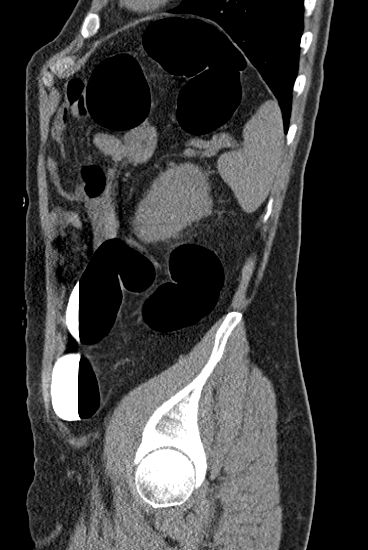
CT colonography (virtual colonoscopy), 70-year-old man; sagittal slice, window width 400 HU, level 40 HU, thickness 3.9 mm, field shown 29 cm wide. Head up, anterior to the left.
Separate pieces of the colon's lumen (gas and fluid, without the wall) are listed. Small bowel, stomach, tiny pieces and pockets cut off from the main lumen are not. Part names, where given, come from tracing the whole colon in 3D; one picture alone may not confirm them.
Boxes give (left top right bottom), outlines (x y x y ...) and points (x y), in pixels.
Position: prone (lying on the front), as the fluid layers on the front side.
The plane lies 9 cm left of the midline. Colon lumen: 7 pieces.
Loop of colon at (51 356 98 418): 3.6 cm wide, 65% of it is fluid, tagged bright, near 960 HU, up to 24 mm deep, fluid at (51 356 81 418). Loop of colon at outline (110 241 144 257 152 267 152 278 143 288 132 290 126 287 121 273 116 270 120 300 111 324 97 338 79 341 66 322 70 297 96 252): 3.7 cm wide, fluid fills about 10%, tagged bright, near 910 HU, up to 13 mm deep, fluid at (66 285 81 341). Loop of colon at (87 55 149 128): 4.8 cm wide, filled with gas. Loop of colon at (144 19 217 75): 4.1 cm wide, no fluid. Loop of colon at outline (186 247 201 248 217 259 222 281 216 300 192 323 168 330 156 328 147 319 146 307 163 286 182 284 172 276 171 261 177 251): 3.3 cm wide, filled with gas. Loop of colon at (178 71 239 132): 4.1 cm wide, filled with gas. Loop of colon at outline (221 35 226 38 242 57 244 61 242 68 228 69 211 67 210 64 213 51): 1.9 cm wide, gas-filled, no fluid.